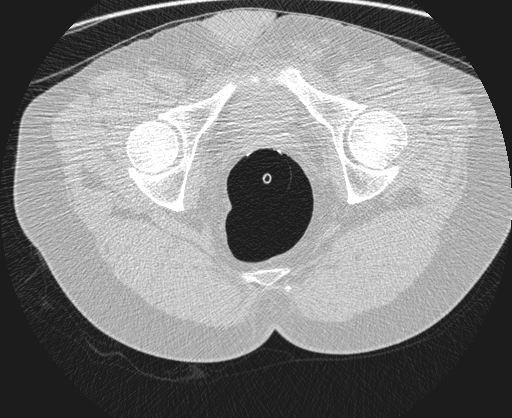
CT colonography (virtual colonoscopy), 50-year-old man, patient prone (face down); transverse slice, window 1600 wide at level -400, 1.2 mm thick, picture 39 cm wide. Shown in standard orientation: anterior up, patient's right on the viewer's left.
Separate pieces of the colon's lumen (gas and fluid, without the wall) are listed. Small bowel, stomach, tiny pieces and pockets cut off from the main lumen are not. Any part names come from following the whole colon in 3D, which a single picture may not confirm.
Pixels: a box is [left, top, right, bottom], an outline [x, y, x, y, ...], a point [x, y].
Level: about 14 cm below the top of the iliac crests. One piece of colon lumen.
1. Rectum, near the midline: [226, 149, 312, 261]; 6.1 cm wide; filled with gas.